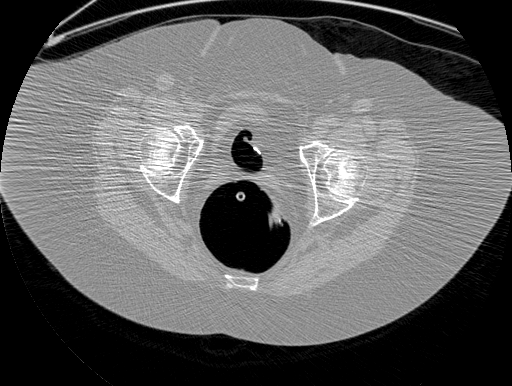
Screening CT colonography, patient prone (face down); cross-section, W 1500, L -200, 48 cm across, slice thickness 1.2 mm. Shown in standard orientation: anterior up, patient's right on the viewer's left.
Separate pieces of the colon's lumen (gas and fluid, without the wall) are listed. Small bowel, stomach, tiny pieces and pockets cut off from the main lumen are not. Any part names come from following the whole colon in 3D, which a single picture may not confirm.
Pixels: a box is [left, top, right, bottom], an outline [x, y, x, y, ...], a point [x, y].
Level: about 14 cm below the iliac crests. Colon lumen: 2 pieces.
| Part | Side | Place | Width | Content |
| --- | --- | --- | --- | --- |
| rectum | across the midline | [200, 181, 289, 272] | 6.3 cm | no fluid |
| colon | near the midline | outline [241, 131, 248, 131, 251, 135, 249, 137, 250, 139, 248, 139, 248, 137, 250, 136, 249, 135, 244, 135, 241, 137, 241, 140, 252, 147, 252, 150, 256, 154, 253, 155, 253, 157, 261, 157, 259, 158, 261, 159, 261, 167, 258, 168, 259, 170, 253, 170, 249, 168, 245, 169, 247, 168, 239, 166, 232, 156, 231, 152, 235, 150, 232, 149, 233, 143, 235, 138, 240, 134, 239, 133] | 1.8 cm | gas-filled; some tagged residue lies along the wall |
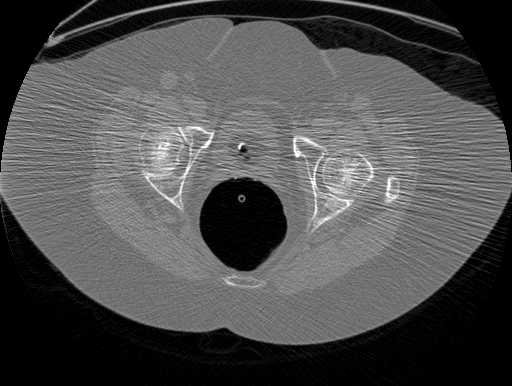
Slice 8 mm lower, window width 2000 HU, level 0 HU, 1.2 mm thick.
Colon lumen: one piece.
| Part | Side | Place | Width | Content |
| --- | --- | --- | --- | --- |
| rectum | across the midline | [200, 178, 286, 270] | 7.5 cm | gas, with bright residue at its wall |
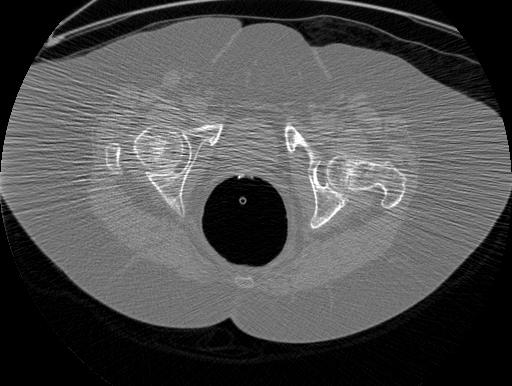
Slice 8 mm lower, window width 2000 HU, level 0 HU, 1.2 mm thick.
One piece of colon lumen.
| Part | Side | Place | Width | Content |
| --- | --- | --- | --- | --- |
| rectum | across the midline | [202, 176, 286, 265] | 7.6 cm | gas, with bright residue at its wall |